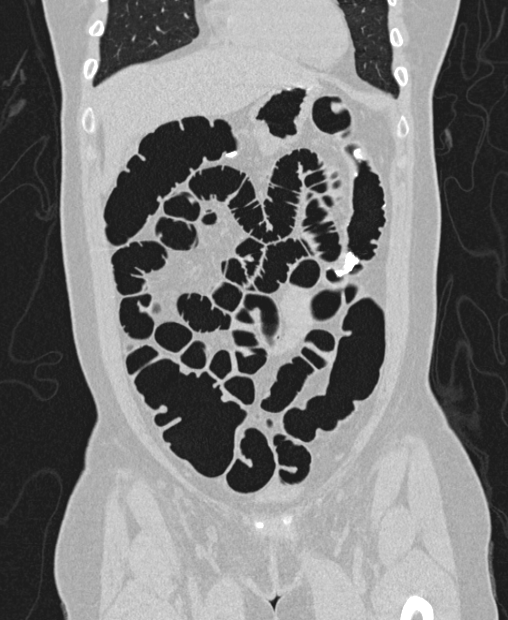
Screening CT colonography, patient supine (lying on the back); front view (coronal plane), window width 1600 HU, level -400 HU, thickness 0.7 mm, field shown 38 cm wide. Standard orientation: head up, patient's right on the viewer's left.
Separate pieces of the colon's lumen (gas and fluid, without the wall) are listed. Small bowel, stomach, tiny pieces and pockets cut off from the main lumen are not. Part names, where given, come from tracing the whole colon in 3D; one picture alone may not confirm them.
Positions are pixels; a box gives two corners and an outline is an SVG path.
The open lumen of the colon shows in 8 places.
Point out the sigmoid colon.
On the patient's left, outline M366 298L373 301L383 316L384 350L376 383L366 397L351 401L353 409L338 418L332 428L317 427L308 441L291 435L285 428V414L294 408L303 411L309 400L326 395L339 341L352 334L351 329L343 328L346 315L356 302Z, 3.4 cm wide, filled with gas; on the patient's left, x1=312 y1=291 x2=340 y2=319, 1.8 cm wide, gas only; on the patient's left, x1=345 y1=286 x2=355 y2=301, 0.7 cm wide, gas only.
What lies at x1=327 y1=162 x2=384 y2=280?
Transverse colon, 2.2 cm wide, 10% of it is fluid, tagged (1520 HU), fluid at x1=335 y1=248 x2=359 y2=274.
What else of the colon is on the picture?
Right colic (hepatic) flexure running into the ascending colon, on the patient's right, outline M190 117L205 118L211 128L215 120L226 122L235 149L223 150L217 159L203 156L197 167L190 166L183 180L175 181L163 196H156V209L146 216L139 229L121 244H113L106 233L104 215L119 175L130 172L127 165L134 156L146 160L139 152L144 137L174 121L183 131L182 120Z, 3.6 cm wide, gas-filled; some tagged residue lies along the wall.
Ascending colon near the cecum, on the patient's right, outline M145 345L149 346L154 350L157 353L156 355L149 359L142 366L130 373L128 371L126 363L127 357Z, 1.2 cm wide, filled with gas.
Cecum near the ascending colon, on the patient's right, outline M162 359L178 365V371L185 375L192 372L199 378L206 372L215 380L211 386H218L220 400L234 402L244 411L242 421L233 431L232 457L220 474L205 475L172 450L163 433L182 417L178 415L158 425L156 415L166 413L168 408L164 403L152 408L137 388L135 380L141 370Z, 4.3 cm wide, filled with gas.
Left colic (splenic) flexure, on the patient's left, x1=313 y1=97 x2=349 y2=133, 1.6 cm wide, gas-filled, no fluid.